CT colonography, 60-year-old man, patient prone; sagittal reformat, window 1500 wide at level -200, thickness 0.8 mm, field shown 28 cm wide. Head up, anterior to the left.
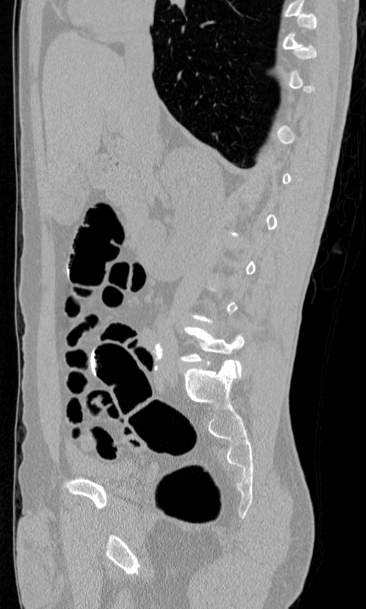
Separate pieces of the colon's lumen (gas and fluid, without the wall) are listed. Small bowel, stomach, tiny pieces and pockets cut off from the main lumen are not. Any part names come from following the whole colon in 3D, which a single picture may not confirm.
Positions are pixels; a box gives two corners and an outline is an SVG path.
The plane lies 3 cm right of the midline. The open lumen of the colon shows in 4 places.
| Part | Place | Width | Content |
| --- | --- | --- | --- |
| colon | outline M98 204L107 205L113 211L122 228L123 238L120 244L112 237L109 240L111 245L118 248L116 256L104 262V273L99 284L86 285L74 282L67 276L66 264L73 260L71 255L76 253L73 245L79 229L90 226L85 223L87 212L95 209Z | 2.7 cm | a trace of fluid |
| colon | outline M107 343L118 345L132 357L150 387V396L139 401L126 413L122 411L114 392L117 385L114 382L106 383L92 372V352Z | 2.8 cm | 5% of it is fluid, contrast-tagged, about 860 HU, up to 5 mm deep, fluid at x1=91 y1=351 x2=97 y2=375 |
| colon | outline M154 400L173 408L186 418L192 427L195 441L186 452L178 455L157 452L129 422V418Z | 3.4 cm | filled with gas |
| rectum | x1=156 y1=466 x2=219 y2=522 | 4.0 cm | gas-filled, no fluid |